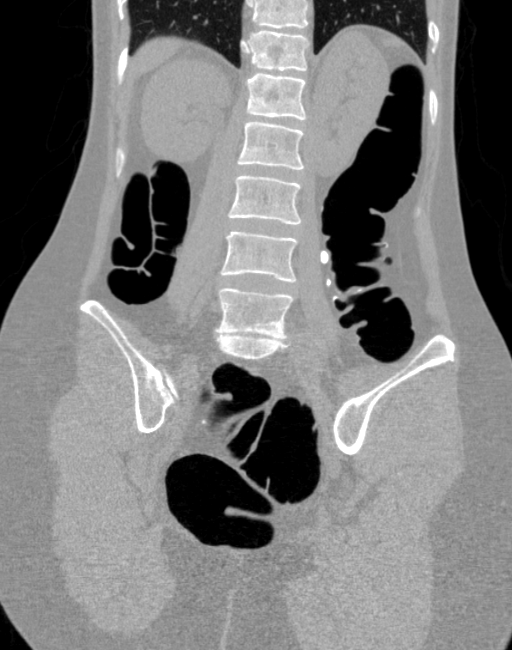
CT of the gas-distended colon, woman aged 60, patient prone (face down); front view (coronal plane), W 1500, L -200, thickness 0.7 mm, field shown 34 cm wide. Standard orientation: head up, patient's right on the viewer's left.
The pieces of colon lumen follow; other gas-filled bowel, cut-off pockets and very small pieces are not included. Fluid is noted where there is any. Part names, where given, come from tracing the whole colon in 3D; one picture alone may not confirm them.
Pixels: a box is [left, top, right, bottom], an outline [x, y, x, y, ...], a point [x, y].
6 separate pieces of colon lumen.
1. Colonic loop, near the midline: [166, 455, 271, 547]; 4.3 cm wide.
2. Colonic loop, near the midline: outline [226, 364, 238, 367, 252, 377, 263, 379, 269, 387, 267, 398, 260, 404, 239, 411, 224, 413, 221, 410, 223, 406, 221, 405, 224, 405, 224, 402, 231, 403, 233, 394, 229, 390, 224, 392, 216, 390, 213, 375, 217, 369]; 2.0 cm wide.
3. Colonic loop, near the midline: outline [261, 412, 261, 422, 254, 440, 250, 443, 247, 449, 247, 453, 242, 457, 235, 455, 235, 452, 228, 445, 239, 434, 242, 427, 247, 421, 253, 415]; 1.2 cm wide.
4. Colonic loop, near the midline: [241, 399, 318, 502]; 3.9 cm wide.
5. Colonic loop, on the patient's left: outline [404, 66, 417, 69, 422, 84, 416, 171, 410, 174, 410, 186, 389, 210, 368, 208, 370, 214, 383, 220, 383, 231, 379, 240, 370, 244, 376, 247, 376, 256, 355, 265, 374, 269, 377, 279, 343, 290, 338, 286, 332, 251, 327, 246, 331, 236, 323, 231, 325, 201, 334, 183, 354, 163, 372, 130, 392, 131, 377, 120, 386, 97, 395, 94, 390, 90, 392, 74]; 3.9 cm wide.
6. Colonic loop, on the patient's left: outline [383, 287, 387, 287, 389, 293, 381, 301, 386, 303, 394, 298, 401, 300, 408, 312, 409, 328, 413, 333, 407, 350, 392, 361, 382, 361, 370, 355, 361, 345, 358, 329, 367, 325, 366, 319, 352, 322, 347, 327, 340, 322, 355, 307, 352, 298]; 3.1 cm wide.